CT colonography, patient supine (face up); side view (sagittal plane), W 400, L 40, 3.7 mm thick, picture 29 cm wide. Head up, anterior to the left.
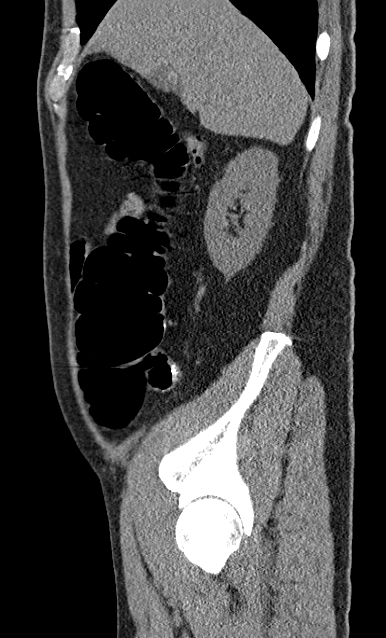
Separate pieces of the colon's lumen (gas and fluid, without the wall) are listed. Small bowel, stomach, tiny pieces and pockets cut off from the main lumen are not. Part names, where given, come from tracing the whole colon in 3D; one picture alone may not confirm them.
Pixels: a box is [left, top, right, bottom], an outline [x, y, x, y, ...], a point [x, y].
The plane lies 9 cm right of the midline. 5 separate pieces of colon lumen.
1. Colonic loop: [75, 220, 165, 365]; 5.4 cm wide; gas-filled, no fluid.
2. Colonic loop: outline [103, 60, 126, 74, 157, 109, 154, 126, 160, 121, 168, 124, 170, 132, 157, 144, 172, 136, 176, 138, 153, 158, 133, 157, 129, 152, 113, 156, 107, 148, 116, 139, 100, 142, 90, 130, 91, 122, 103, 113, 96, 109, 89, 118, 81, 114, 81, 72, 87, 65]; 3.8 cm wide; gas-filled, no fluid.
3. Colonic loop: [80, 370, 143, 425]; 3.6 cm wide; gas-filled, no fluid.
4. Colonic loop: [135, 359, 153, 368]; 0.5 cm wide; gas-filled, no fluid.
5. Colonic loop: outline [178, 144, 183, 149, 185, 157, 184, 163, 166, 168, 161, 168, 154, 162]; 1.3 cm wide; filled with gas.